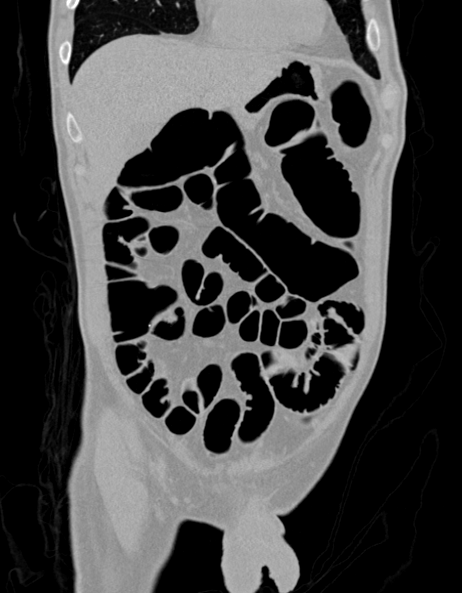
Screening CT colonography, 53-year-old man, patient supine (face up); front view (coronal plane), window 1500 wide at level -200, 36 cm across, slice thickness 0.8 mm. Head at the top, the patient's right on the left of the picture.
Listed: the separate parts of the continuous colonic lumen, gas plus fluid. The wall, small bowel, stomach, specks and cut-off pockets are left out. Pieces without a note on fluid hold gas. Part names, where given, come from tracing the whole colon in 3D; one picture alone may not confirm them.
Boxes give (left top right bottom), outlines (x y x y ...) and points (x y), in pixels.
The open lumen of the colon shows in 7 places.
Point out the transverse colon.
Transverse colon running into the hepatic flexure, across the midline, outline (190 109 206 111 208 120 215 112 223 112 235 123 250 168 243 178 251 180 258 190 260 203 256 211 277 215 293 224 310 239 311 245 320 242 347 253 356 264 354 278 314 301 292 293 262 257 222 222 217 210 217 194 222 187 215 170 235 152 235 140 213 165 204 165 175 179 140 185 118 182 125 164 147 149 151 152 152 140 165 125), 4.5 cm wide, almost all gas; on the patient's left, (265 100 313 145), 2.5 cm wide; on the patient's left, outline (318 135 326 140 324 148 332 152 325 158 333 158 342 165 351 183 350 191 358 198 358 227 349 237 329 235 318 226 304 211 282 172 283 158 287 155 282 151), 4.2 cm wide; on the patient's left, (331 82 370 146), 2.6 cm wide.
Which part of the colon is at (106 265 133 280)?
Cecum, 0.9 cm wide.
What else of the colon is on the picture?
Cecum, on the patient's right, outline (125 281 141 282 148 289 168 287 175 292 176 297 151 317 146 332 116 341 114 336 124 332 113 331 108 284), 3.5 cm wide.
Sigmoid colon, on the patient's left, (262 353 269 366), 0.6 cm wide.